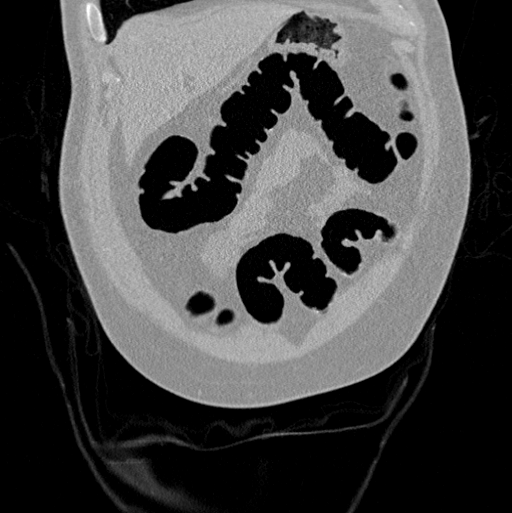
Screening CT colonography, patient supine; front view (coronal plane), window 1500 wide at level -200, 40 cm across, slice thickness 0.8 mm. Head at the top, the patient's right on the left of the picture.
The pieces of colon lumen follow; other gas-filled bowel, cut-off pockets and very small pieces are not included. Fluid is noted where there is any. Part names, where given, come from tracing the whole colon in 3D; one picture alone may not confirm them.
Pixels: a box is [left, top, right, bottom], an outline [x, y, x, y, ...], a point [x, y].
The open lumen of the colon shows in 7 places.
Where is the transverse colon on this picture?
Across the midline, outline [276, 53, 285, 62, 290, 53, 305, 53, 316, 57, 313, 70, 324, 61, 335, 72, 343, 91, 332, 104, 347, 97, 352, 105, 344, 119, 359, 113, 387, 133, 383, 147, 386, 152, 390, 147, 396, 160, 391, 171, 370, 182, 357, 166, 347, 166, 323, 121, 310, 112, 291, 69, 292, 87, 281, 85, 290, 96, 287, 109, 269, 109, 276, 121, 262, 128, 263, 141, 254, 138, 257, 152, 234, 155, 246, 164, 242, 177, 223, 175, 240, 185, 230, 212, 175, 232, 151, 227, 142, 216, 139, 198, 145, 189, 139, 181, 153, 153, 172, 136, 188, 139, 197, 152, 184, 178, 168, 181, 173, 187, 161, 200, 181, 198, 188, 184, 196, 191, 199, 177, 210, 181, 204, 170, 207, 157, 216, 153, 212, 132, 227, 126, 222, 105, 235, 92, 243, 95, 251, 73, 263, 72, 259, 62], 3.6 cm wide; on the patient's left, [392, 74, 406, 88], 0.9 cm wide; on the patient's left, [396, 133, 416, 159], 1.5 cm wide.
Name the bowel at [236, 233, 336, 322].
Sigmoid colon, 2.7 cm wide.
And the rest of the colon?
Cecum-ascending junction, on the patient's right, [188, 292, 213, 312], 1.4 cm wide.
Cecum-ascending junction, near the midline, [218, 310, 231, 323], 0.9 cm wide.
Sigmoid colon, on the patient's left, outline [349, 209, 365, 211, 383, 218, 393, 232, 391, 236, 386, 237, 384, 232, 377, 228, 371, 238, 364, 238, 362, 232, 354, 228, 356, 240, 342, 238, 340, 244, 346, 248, 356, 249, 360, 259, 357, 266, 347, 272, 334, 263, 326, 253, 322, 246, 324, 239, 322, 230, 331, 216], 2.1 cm wide.